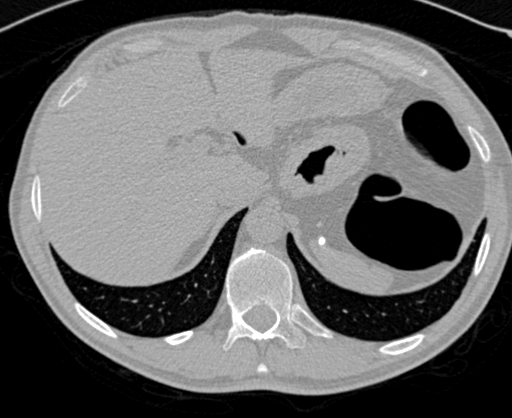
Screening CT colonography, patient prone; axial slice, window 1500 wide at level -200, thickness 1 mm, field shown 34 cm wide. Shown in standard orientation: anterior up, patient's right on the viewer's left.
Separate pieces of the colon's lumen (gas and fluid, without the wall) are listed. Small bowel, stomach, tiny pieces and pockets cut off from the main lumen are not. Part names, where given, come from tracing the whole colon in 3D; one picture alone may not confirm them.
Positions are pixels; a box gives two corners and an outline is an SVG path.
Level: about 18 cm above the iliac crests. Colon lumen: 2 pieces.
Descending colon near the splenic flexure, on the patient's left, at x1=346 y1=175 x2=461 y2=269: 4.6 cm wide, gas-filled, no fluid. Transverse colon near the splenic flexure, on the patient's left, at outline M419 101L437 104L451 119L469 152L463 167L452 170L439 164L430 154H426L428 151L419 142L414 143L408 137L403 115L408 107Z: 2.8 cm wide, gas only.